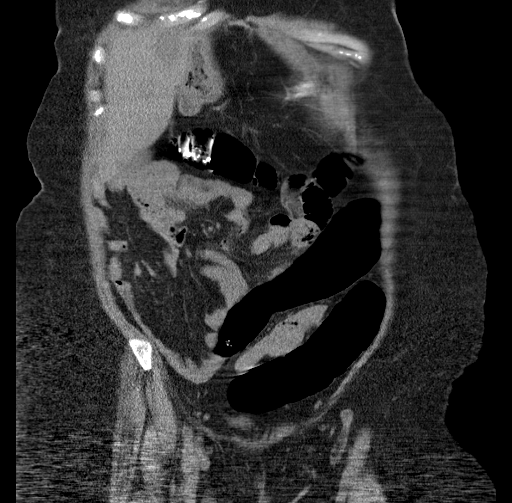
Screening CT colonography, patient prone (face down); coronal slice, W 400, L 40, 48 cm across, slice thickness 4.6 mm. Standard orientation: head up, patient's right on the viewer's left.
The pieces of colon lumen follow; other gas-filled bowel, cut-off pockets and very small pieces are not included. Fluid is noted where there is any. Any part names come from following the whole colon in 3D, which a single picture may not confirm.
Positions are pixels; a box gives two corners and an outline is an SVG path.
4 separate pieces of colon lumen.
1. Loop of colon, near the midline: outline M198 133L226 135L227 137L214 138L211 155L213 158L215 145L220 138L239 144L247 150L254 162V168L249 170L251 173L252 171L250 178L241 179L223 173L214 167L213 158L205 164L180 158L173 144L179 137Z; 3.0 cm wide; fluid fills about 35%, contrast-tagged, about 360 HU, fluid at x1=176 y1=135 x2=214 y2=162.
2. Loop of colon, on the patient's left: outline M362 202L372 205L375 222L372 237L376 256L367 270L324 297L273 309L252 339L234 352L225 353L234 345L223 336L231 310L252 291L272 285L290 272L311 253L339 215Z; 5.1 cm wide.
3. Loop of colon, on the patient's left: outline M364 283L380 291L381 314L367 345L344 368L318 389L297 399L261 410L237 407L231 395L237 379L304 347L349 293Z; 4.3 cm wide.
4. Loop of colon, on the patient's left: x1=318 y1=161 x2=343 y2=191; 1.9 cm wide.